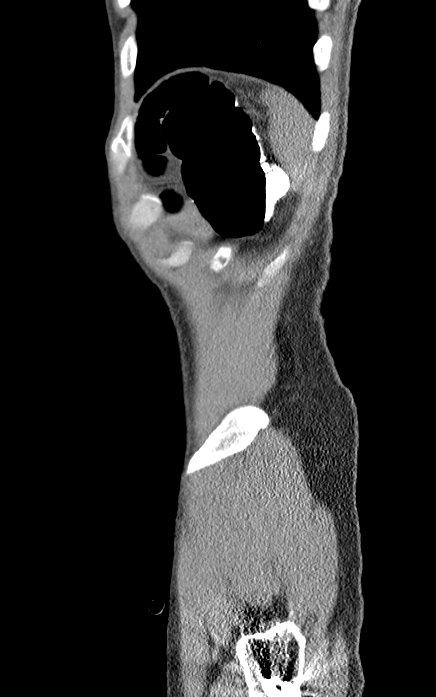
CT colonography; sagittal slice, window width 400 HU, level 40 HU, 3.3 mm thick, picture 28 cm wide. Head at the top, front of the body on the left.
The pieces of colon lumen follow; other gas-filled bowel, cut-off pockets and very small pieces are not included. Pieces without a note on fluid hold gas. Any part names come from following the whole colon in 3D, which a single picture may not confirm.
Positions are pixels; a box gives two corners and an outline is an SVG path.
Position: supine, as the fluid layers on the posterior side.
The plane lies 12 cm left of the midline. One piece of colon lumen.
1. Left colic (splenic) flexure running into the transverse colon: outline M190 74L205 77L208 87L215 82L230 93L232 107L247 117L249 128L258 136L267 169L286 177L269 217L248 233H220L188 192L183 174L185 159L172 149L164 129L171 108L165 107L162 115L155 118L163 149L149 154L159 157V164L153 166L139 150L137 128L144 103L171 80Z; 5.3 cm wide; fluid fills about 5%, tagged (1130 HU), fluid at outline M251 128L254 129L258 136L263 151V161L269 165L267 169L271 172L283 173L286 177L284 188L280 196L274 200L271 213L265 220L263 218L264 175L259 166L258 146L256 144L255 136L251 133Z.